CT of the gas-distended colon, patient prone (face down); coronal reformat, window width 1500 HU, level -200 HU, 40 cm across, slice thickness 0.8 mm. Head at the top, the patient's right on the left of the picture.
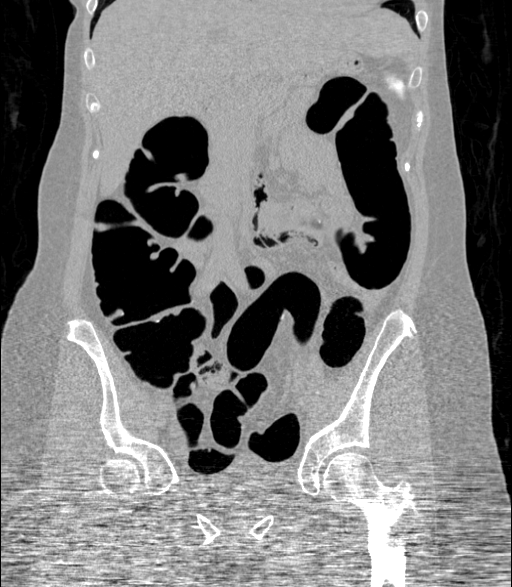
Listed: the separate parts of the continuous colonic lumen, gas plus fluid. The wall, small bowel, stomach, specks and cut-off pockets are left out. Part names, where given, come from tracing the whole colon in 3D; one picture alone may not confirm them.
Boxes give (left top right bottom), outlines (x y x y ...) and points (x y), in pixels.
12 separate pieces of colon lumen.
| Part | Side | Place | Width | Content |
| --- | --- | --- | --- | --- |
| ascending colon near the cecum | on the patient's right | (92 226 195 324) | 4.6 cm | filled with gas |
| ascending colon | on the patient's right | (95 200 134 223) | 1.7 cm | gas-filled, no fluid |
| cecum near the ascending colon | on the patient's right | outline (185 308 196 310 204 320 200 334 189 342 192 348 187 369 173 373 167 386 142 379 125 358 132 351 118 346 115 333 148 322 156 324 170 315 177 317) | 4.2 cm | gas only |
| transverse colon near the right colic (hepatic) flexure | on the patient's right | outline (172 117 194 119 207 137 207 164 199 176 189 178 186 172 178 172 173 175 174 181 154 182 145 190 151 193 172 186 175 197 185 191 195 198 197 209 177 237 158 232 125 194 126 175 136 151 140 150 149 161 154 160 143 145 145 134) | 4.2 cm | gas-filled, no fluid |
| transverse colon | near the midline | (189 217 211 239) | 1.4 cm | filled with gas |
| sigmoid colon | near the midline | (211 390 246 447) | 2.2 cm | no fluid |
| sigmoid colon | on the patient's left | outline (289 272 306 277 318 290 318 311 310 335 303 341 298 338 294 317 284 307 258 362 249 369 237 368 229 361 227 351 232 328 249 306) | 3.1 cm | filled with gas |
| sigmoid colon | near the midline | outline (254 373 260 374 264 377 266 381 266 386 259 393 256 401 253 404 248 405 243 395 236 387 236 385 241 379 245 378 249 374) | 1.7 cm | filled with gas |
| sigmoid colon | near the midline | (249 414 299 461) | 2.7 cm | gas only |
| transverse colon | on the patient's left | outline (340 77 354 79 365 87 364 92 343 112 331 129 323 133 311 129 307 123 309 109 318 100 323 86 328 81) | 2.6 cm | filled with gas |
| sigmoid-descending junction | on the patient's left | (320 297 364 367) | 3.1 cm | filled with gas |
| transverse colon | on the patient's left | outline (370 93 385 104 385 122 391 131 388 139 394 143 395 168 409 214 405 259 395 278 379 288 367 288 351 277 340 247 341 240 349 234 360 254 365 253 368 243 376 241 373 235 364 232 363 226 377 218 356 207 336 145 338 131 354 117) | 4.3 cm | gas only |